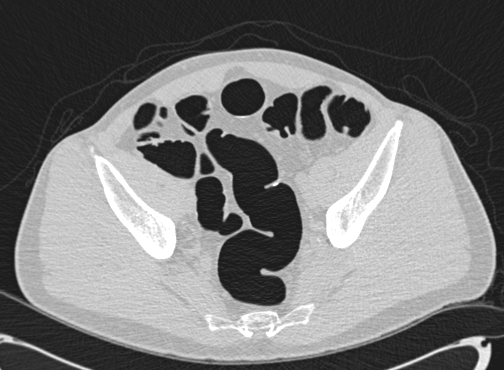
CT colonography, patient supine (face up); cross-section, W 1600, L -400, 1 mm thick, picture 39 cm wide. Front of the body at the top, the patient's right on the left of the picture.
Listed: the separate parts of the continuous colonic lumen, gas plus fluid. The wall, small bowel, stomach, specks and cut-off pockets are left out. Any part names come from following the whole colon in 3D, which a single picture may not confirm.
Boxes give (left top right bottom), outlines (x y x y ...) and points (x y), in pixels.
The slice lies about 10 cm below the top of the iliac crests. 7 separate pieces of colon lumen.
1. Cecum, on the patient's right: (134 103 155 128); 1.2 cm wide; gas-filled, no fluid.
2. Sigmoid colon, on the patient's right: outline (206 177 216 178 221 185 221 193 224 196 221 220 224 222 230 214 235 214 241 219 239 228 230 233 221 234 218 230 206 228 202 226 198 219 196 184 200 179); 2.0 cm wide; no fluid.
3. Sigmoid colon, on the patient's right: (201 154 213 173); 0.9 cm wide; filled with gas.
4. Sigmoid colon near the rectum, near the midline: outline (214 129 221 130 221 138 229 134 263 147 277 171 276 178 263 188 282 183 293 192 301 224 298 248 281 268 259 269 262 276 277 277 283 283 284 297 277 303 260 304 235 298 220 280 218 260 228 239 246 230 270 238 274 233 253 226 249 215 239 206 232 172 218 162 206 142 207 134); 3.4 cm wide; filled with gas.
5. Sigmoid colon, near the midline: (222 79 264 114); 2.8 cm wide; filled with gas.
6. Sigmoid colon, near the midline: outline (289 93 296 97 296 110 293 122 294 132 291 133 289 126 285 125 283 130 287 135 284 137 280 134 279 129 268 129 272 126 263 120 263 114 266 109 274 106 274 101 277 98); 1.8 cm wide; no fluid.
7. Sigmoid colon, on the patient's left: (328 96 369 136); 2.0 cm wide; gas only.